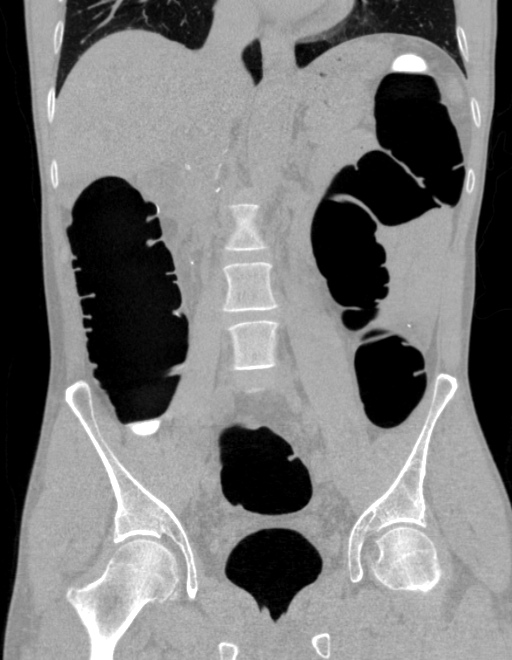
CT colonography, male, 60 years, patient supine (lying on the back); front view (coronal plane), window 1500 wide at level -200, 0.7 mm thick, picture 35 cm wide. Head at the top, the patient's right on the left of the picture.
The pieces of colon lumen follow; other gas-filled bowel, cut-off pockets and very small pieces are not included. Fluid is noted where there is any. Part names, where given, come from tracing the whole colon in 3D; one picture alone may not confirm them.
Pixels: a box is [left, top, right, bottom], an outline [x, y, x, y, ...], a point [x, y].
The open lumen of the colon shows in 7 places.
Stretch from the hepatic flexure to the cecum-ascending junction, on the patient's right, at [68, 177, 187, 421]: 5.9 cm wide. Cecum-ascending junction, on the patient's right, at [129, 420, 157, 434]: 0.8 cm wide, filled with fluid, tagged bright, near 1180 HU. Sigmoid colon near the rectum, near the midline, at [221, 427, 311, 513]: 4.6 cm wide. Rectum, near the midline, at outline [271, 529, 296, 532, 312, 546, 321, 562, 313, 581, 297, 590, 276, 618, 267, 605, 260, 605, 226, 571, 233, 550, 243, 539]: 4.8 cm wide. Descending colon near the splenic flexure, on the patient's left, at outline [390, 74, 432, 78, 437, 102, 446, 110, 461, 154, 461, 162, 451, 170, 462, 166, 463, 177, 455, 204, 433, 194, 439, 206, 392, 225, 382, 223, 352, 194, 334, 192, 326, 198, 363, 209, 375, 224, 373, 237, 384, 252, 379, 266, 387, 273, 382, 286, 386, 294, 373, 300, 373, 316, 353, 329, 344, 323, 343, 314, 362, 308, 335, 300, 318, 267, 312, 227, 317, 209, 338, 174, 349, 166, 357, 171, 358, 161, 372, 151, 386, 154, 419, 187, 426, 187, 425, 178, 415, 175, 381, 145, 377, 136, 375, 97]: 4.6 cm wide. Sigmoid-descending junction, on the patient's left, at [355, 336, 425, 426]: 3.8 cm wide. Splenic flexure, on the patient's left, at [393, 55, 426, 72]: 1.2 cm wide, fluid-filled, almost no gas, tagged (1000 HU).